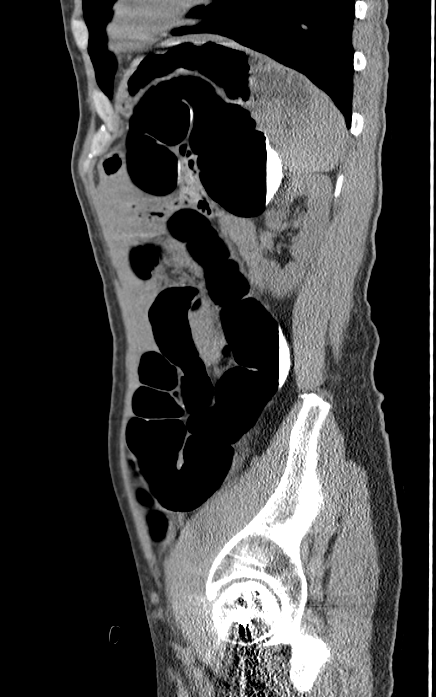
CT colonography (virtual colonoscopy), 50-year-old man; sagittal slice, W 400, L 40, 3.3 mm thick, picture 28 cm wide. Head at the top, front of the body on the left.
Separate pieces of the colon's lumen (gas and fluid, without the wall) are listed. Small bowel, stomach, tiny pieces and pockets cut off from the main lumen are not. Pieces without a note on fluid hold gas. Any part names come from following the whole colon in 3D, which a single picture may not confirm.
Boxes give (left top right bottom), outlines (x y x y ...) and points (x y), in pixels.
Patient supine (face up): fluid settles along the posterior wall.
The plane lies 6 cm left of the midline. Colon lumen: 3 pieces.
Stretch from the sigmoid colon to the descending colon at outline (245 300 256 302 280 328 288 352 287 373 249 426 228 443 228 465 218 485 193 508 168 508 154 491 144 460 130 448 129 425 135 418 147 423 180 422 183 434 175 452 174 469 182 470 188 440 196 435 189 428 189 420 217 406 217 386 224 375 234 369 257 374 261 371 256 365 238 362 224 325 224 311): 3.2 cm wide, 5% of it is fluid, contrast-tagged, about 1050 HU, up to 8 mm deep, fluid at (277 327 289 386). Transverse colon at outline (188 79 203 82 224 106 236 106 246 112 253 122 252 131 274 144 275 196 270 201 263 199 260 212 236 213 207 190 201 178 205 168 198 161 201 154 191 142 195 109 184 96 178 100 187 108 188 123 181 139 168 143 145 129 138 134 153 140 151 145 160 146 174 157 173 185 167 191 155 192 133 177 130 138 139 107 153 90): 4.5 cm wide, 5% of it is fluid, contrast-tagged, about 990 HU, up to 10 mm deep, fluid at (262 138 277 201). Descending colon at outline (182 211 192 211 200 215 219 241 219 247 225 256 214 265 227 262 232 264 245 285 244 293 238 298 229 303 219 303 212 295 208 280 213 267 202 262 192 250 190 241 176 235 172 228 172 220): 2.1 cm wide.